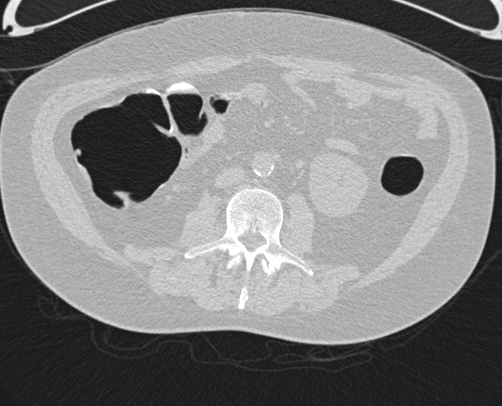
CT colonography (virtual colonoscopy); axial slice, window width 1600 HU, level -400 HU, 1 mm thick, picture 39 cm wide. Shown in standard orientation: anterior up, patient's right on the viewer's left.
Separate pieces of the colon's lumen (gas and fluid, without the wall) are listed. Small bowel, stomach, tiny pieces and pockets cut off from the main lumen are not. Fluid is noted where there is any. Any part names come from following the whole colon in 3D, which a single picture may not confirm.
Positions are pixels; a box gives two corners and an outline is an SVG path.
Patient prone: fluid settles along the front wall.
Height: about 4 cm above the top of the iliac crests. Colon lumen: 2 pieces.
| Part | Side | Place | Width | Content |
| --- | --- | --- | --- | --- |
| stretch from the ascending colon to the cecum | on the patient's right | outline M180 82L193 86L201 99L197 118L204 114L206 119L201 130L183 133L168 96H161L169 128L151 123L179 144L176 166L144 199L135 200L131 192L114 189L112 194L121 205L107 203L96 194L87 168L78 160L82 151L73 147L75 125L92 112L120 106L128 96L138 95L141 90L163 92Z | 6.2 cm | 5% of it is fluid, tagged (350 HU), fluid at x1=140 y1=82 x2=197 y2=97 |
| descending colon | on the patient's left | x1=381 y1=157 x2=422 y2=194 | 2.8 cm | gas |